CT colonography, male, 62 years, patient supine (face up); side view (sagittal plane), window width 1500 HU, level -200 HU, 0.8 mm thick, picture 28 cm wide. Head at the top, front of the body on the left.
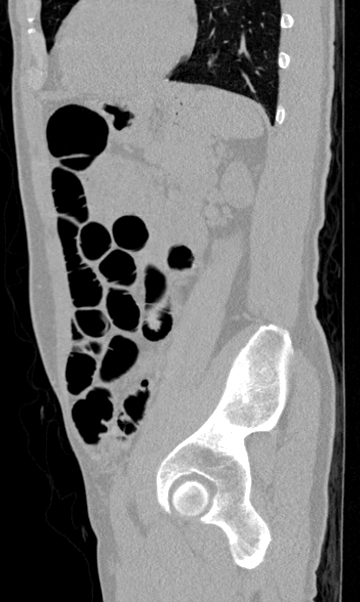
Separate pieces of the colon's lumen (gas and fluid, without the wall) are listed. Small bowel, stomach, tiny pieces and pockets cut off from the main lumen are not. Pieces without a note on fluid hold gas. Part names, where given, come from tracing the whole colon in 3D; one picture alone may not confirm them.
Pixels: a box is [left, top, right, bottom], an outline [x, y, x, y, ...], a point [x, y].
The plane lies 5 cm left of the midline. The open lumen of the colon shows in 4 places.
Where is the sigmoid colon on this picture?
Outline [97, 388, 108, 392, 109, 395, 106, 397, 111, 403, 112, 410, 109, 419, 101, 418, 99, 421, 106, 430, 100, 431, 97, 434, 98, 439, 90, 443, 84, 440, 76, 426, 72, 410, 78, 400, 85, 399, 90, 391], 2.3 cm wide; [118, 420, 135, 433], 0.6 cm wide; outline [146, 391, 147, 397, 143, 404, 141, 417, 134, 421, 125, 409, 125, 400, 130, 396, 136, 397, 139, 392, 144, 393], 1.5 cm wide.
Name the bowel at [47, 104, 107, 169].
Transverse colon, 3.7 cm wide.